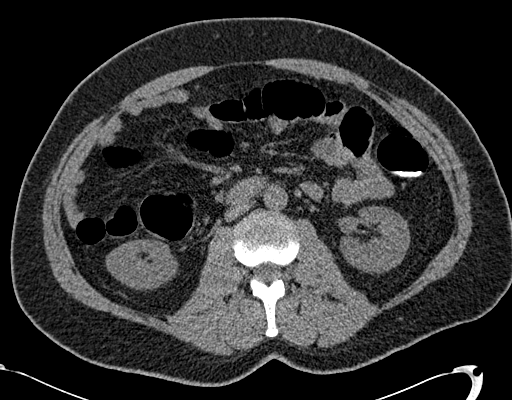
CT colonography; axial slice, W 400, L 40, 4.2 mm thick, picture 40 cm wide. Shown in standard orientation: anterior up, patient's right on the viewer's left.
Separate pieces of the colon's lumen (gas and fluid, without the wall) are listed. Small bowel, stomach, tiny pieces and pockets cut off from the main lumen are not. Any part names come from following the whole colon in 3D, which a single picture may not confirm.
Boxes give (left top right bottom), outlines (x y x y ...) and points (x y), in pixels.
Position: supine (lying on the back), as the fluid layers on the posterior side.
Level: about 8 cm above the top of the iliac crests. Colon lumen: 4 pieces.
Loop of colon, on the patient's right, at (141 196 190 238): 2.8 cm wide, gas only. Loop of colon, near the midline, at (263 87 270 111): 0.6 cm wide, filled with gas. Loop of colon, near the midline, at (272 82 323 117): 2.4 cm wide, filled with gas. Loop of colon, on the patient's left, at (379 138 426 175): 2.6 cm wide, fluid fills about 10%, tagged bright, near 430 HU, up to 5 mm deep, fluid at (394 169 420 175).
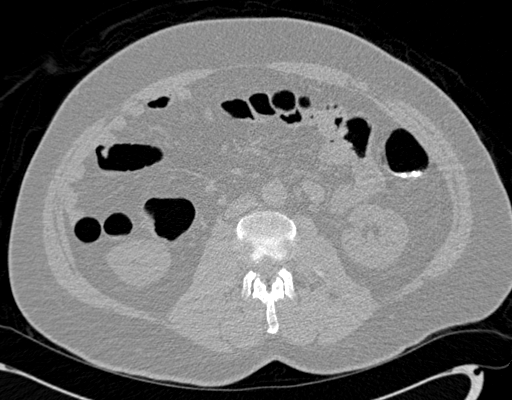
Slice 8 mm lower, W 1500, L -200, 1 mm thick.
3 separate pieces of colon lumen.
Loop of colon, on the patient's right, at (146 198 194 239): 2.7 cm wide, no fluid. Loop of colon, near the midline, at (273 91 294 109): 1.4 cm wide, no fluid. Loop of colon, on the patient's left, at (386 129 427 177): 2.8 cm wide, 10% of it is fluid, tagged bright, near 590 HU, up to 7 mm deep, fluid at (394 169 421 177).
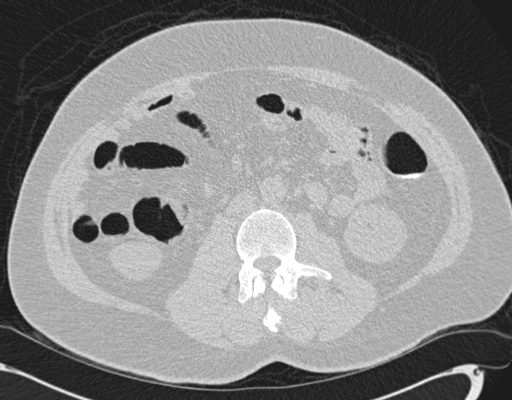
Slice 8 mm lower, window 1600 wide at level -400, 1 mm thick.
2 separate pieces of colon lumen.
Loop of colon, on the patient's right, at outline (151 198 158 199 160 209 168 205 182 227 178 233 163 241 152 234 140 230 134 221 133 210 135 206 142 199): 2.3 cm wide, gas-filled, no fluid. Loop of colon, on the patient's left, at (387 132 426 177): 2.8 cm wide, about 10% fluid, tagged (420 HU), up to 5 mm deep, fluid at (397 172 421 177).